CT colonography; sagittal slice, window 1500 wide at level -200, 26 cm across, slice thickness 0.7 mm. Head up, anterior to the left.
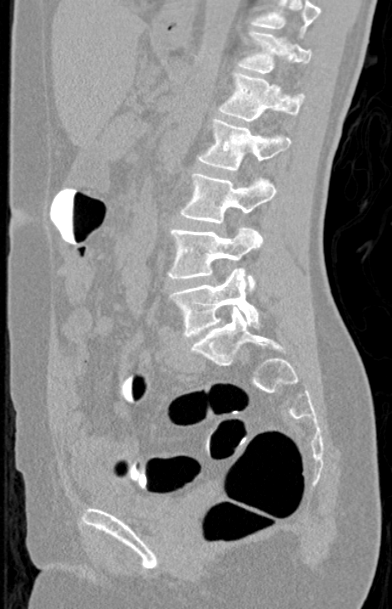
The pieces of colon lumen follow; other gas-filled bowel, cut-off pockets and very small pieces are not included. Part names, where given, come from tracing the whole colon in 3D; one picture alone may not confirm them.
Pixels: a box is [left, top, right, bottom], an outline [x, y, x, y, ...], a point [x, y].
Patient prone (lying on the front): fluid settles along the front wall.
The plane lies 2 cm left of the midline. The open lumen of the colon shows in 7 places.
1. Transverse colon: [50, 191, 104, 242]; 2.8 cm wide; 50% of it is fluid, contrast-tagged, about 920 HU, up to 18 mm deep, fluid at [50, 191, 76, 242].
2. Sigmoid colon: [121, 377, 144, 400]; 1.4 cm wide; fluid fills about 55%, contrast-tagged, about 800 HU, up to 9 mm deep, fluid at [121, 377, 134, 400].
3. Sigmoid colon: [147, 456, 199, 491]; 2.2 cm wide; filled with gas.
4. Sigmoid colon: outline [216, 384, 230, 384, 240, 389, 247, 397, 247, 404, 241, 410, 236, 409, 216, 414, 208, 401, 205, 415, 200, 420, 186, 424, 175, 423, 172, 420, 169, 415, 169, 407, 173, 401, 180, 396, 196, 391, 208, 394]; 1.9 cm wide; gas-filled, no fluid.
5. Rectum: outline [225, 502, 273, 522, 236, 539, 207, 539, 203, 528, 205, 517, 211, 508]; 2.4 cm wide; gas-filled, no fluid.
6. Sigmoid colon: [211, 419, 245, 458]; 1.6 cm wide; gas, with bright residue at its wall.
7. Rectum near the sigmoid colon: [225, 432, 303, 517]; 4.3 cm wide; gas only.